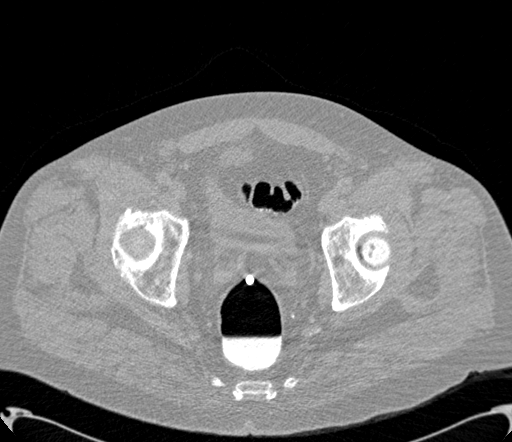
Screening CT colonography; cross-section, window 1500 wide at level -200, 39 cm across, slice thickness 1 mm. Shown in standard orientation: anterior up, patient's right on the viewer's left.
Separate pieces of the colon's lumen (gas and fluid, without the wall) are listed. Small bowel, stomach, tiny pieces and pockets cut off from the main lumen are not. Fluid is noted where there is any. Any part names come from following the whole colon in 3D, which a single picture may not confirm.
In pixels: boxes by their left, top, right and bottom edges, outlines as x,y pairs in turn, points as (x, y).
Position: supine (lying on the back), as the fluid layers on the posterior side.
Level: about 13 cm below the top of the iliac crests. 3 separate pieces of colon lumen.
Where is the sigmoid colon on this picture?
Near the midline, outline (262,182,268,184,268,194,270,196,274,194,275,187,278,187,281,190,283,199,286,202,291,202,290,207,284,211,281,209,274,210,271,206,267,207,265,205,254,205,253,198,255,188,258,183), 1.2 cm wide; on the patient's left, (l=286, t=182, r=300, b=199), 0.6 cm wide.
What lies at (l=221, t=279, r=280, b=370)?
Rectum near the sigmoid colon, 4.4 cm wide, about 40% fluid, contrast-tagged, about 730 HU, up to 28 mm deep, fluid at (l=222, t=334, r=280, b=370).